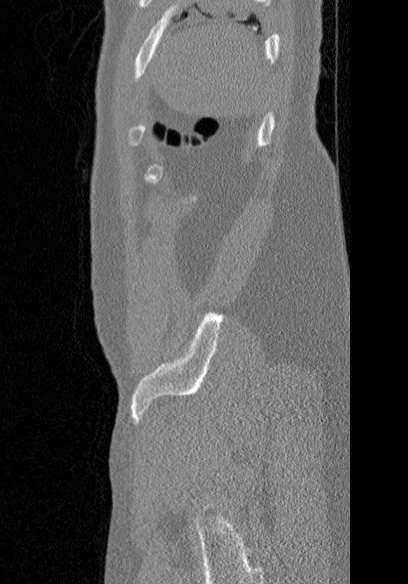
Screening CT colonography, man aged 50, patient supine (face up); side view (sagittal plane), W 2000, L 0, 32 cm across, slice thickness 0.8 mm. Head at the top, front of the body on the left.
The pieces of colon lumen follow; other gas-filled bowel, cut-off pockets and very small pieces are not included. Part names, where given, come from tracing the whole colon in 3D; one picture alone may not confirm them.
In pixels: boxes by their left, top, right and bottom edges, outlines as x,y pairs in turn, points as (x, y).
The plane lies 13 cm left of the midline. Colon lumen: 3 pieces.
1. Colonic loop: (l=154, t=123, r=164, b=138); 0.8 cm wide; gas only.
2. Colonic loop: (l=167, t=130, r=179, b=144); 0.9 cm wide; filled with gas.
3. Colonic loop: (l=195, t=118, r=217, b=136); 1.3 cm wide; no fluid.